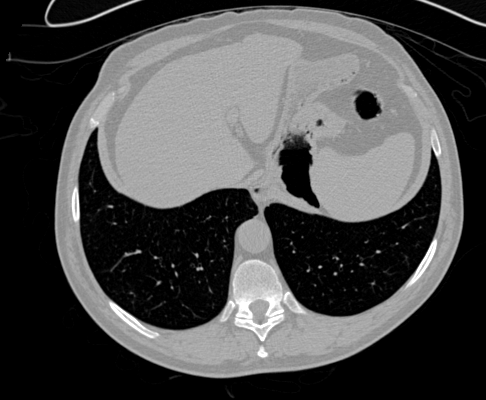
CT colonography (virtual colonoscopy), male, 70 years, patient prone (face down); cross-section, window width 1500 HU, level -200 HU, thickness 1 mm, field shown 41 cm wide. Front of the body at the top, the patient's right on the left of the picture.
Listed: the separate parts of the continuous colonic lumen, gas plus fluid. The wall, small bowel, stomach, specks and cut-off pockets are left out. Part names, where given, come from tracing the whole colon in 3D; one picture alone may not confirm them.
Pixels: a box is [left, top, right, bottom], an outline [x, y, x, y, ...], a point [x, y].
Level: about 18 cm above the top of the iliac crests. The open lumen of the colon shows in one place.
Left colic (splenic) flexure, on the patient's left, at [356, 92, 379, 118]: 1.7 cm wide, gas-filled, no fluid.